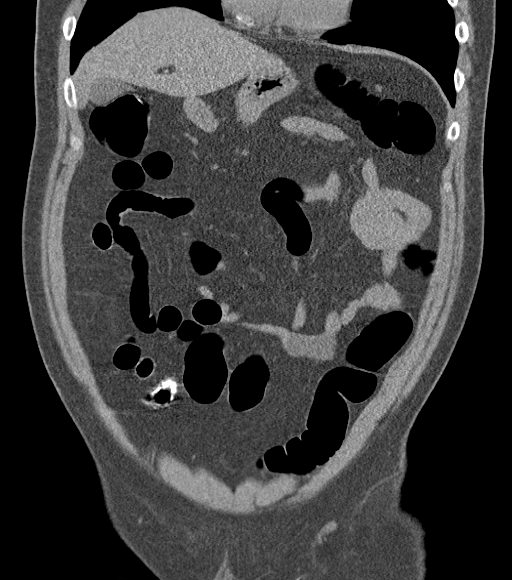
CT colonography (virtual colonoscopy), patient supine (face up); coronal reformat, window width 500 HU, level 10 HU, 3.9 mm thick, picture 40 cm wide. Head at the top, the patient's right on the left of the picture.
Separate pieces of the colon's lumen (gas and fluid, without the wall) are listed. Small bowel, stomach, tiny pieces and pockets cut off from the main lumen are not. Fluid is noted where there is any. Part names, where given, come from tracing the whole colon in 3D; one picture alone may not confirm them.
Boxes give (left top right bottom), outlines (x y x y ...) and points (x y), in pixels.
Colon lumen: 6 pieces.
Right colic (hepatic) flexure, on the patient's right, at outline (119 98 140 106 145 115 144 137 126 141 118 147 139 146 133 154 121 153 115 149 109 141 103 121 101 130 93 130 91 126 93 113 97 109 105 109 112 105): 3.0 cm wide. Sigmoid colon, on the patient's right, at (184 336 226 402): 3.1 cm wide. Sigmoid colon, near the midline, at (230 359 266 409): 2.6 cm wide. Sigmoid colon, on the patient's left, at outline (340 368 370 374 375 382 370 394 360 401 349 399 333 387 346 410 343 437 338 447 325 460 304 470 269 467 265 460 268 452 281 448 288 460 289 442 294 439 303 442 303 434 310 430 308 421 319 387 328 374): 2.9 cm wide. Left colic (splenic) flexure running into the transverse colon, on the patient's left, at outline (349 84 356 85 356 92 364 93 363 99 369 97 376 101 372 111 385 100 393 102 396 119 403 115 403 103 414 103 420 107 429 116 433 126 430 146 412 152 401 149 397 137 389 138 385 146 376 142 366 131 362 119 353 115 348 106 343 102 341 104 331 93): 2.8 cm wide. Junction of the sigmoid and descending colon, on the patient's left, at outline (393 313 406 315 411 326 392 355 373 370 351 360 349 351 353 342 368 326): 3.0 cm wide.